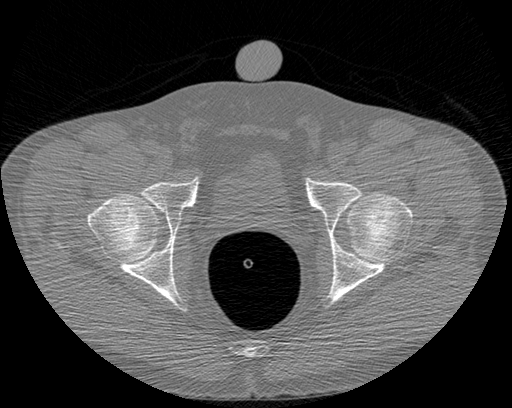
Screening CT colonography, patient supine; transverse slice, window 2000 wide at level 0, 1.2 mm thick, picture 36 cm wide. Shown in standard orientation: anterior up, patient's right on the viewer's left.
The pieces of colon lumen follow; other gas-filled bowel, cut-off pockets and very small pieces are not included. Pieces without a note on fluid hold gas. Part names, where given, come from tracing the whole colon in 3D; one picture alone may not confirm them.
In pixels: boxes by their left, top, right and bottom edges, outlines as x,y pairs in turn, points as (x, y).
Level: about 15 cm below the top of the iliac crests. Colon lumen: one piece.
Rectum, across the midline, at (l=209, t=232, r=299, b=329): 6.2 cm wide, gas, with bright residue at its wall.